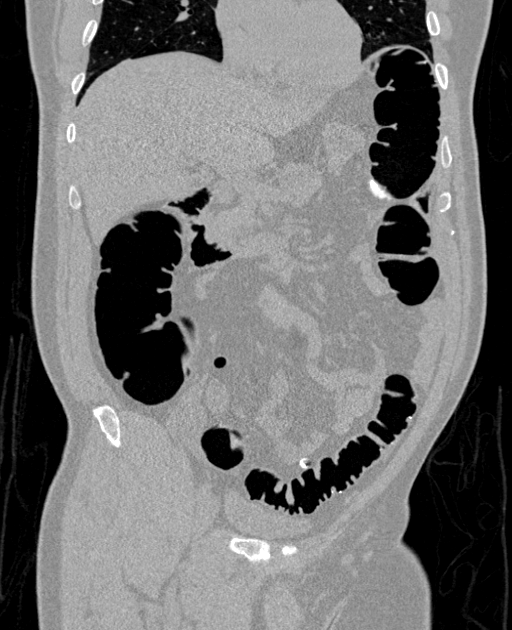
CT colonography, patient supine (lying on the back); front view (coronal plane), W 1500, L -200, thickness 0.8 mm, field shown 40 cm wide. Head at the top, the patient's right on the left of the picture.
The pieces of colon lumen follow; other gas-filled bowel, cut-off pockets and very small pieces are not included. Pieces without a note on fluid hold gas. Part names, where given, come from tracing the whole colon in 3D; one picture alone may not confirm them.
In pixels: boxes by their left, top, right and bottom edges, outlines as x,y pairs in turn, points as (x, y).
8 separate pieces of colon lumen.
Ascending colon near the right colic (hepatic) flexure, on the patient's right, at (l=95, t=211, r=184, b=404): 4.8 cm wide. Sigmoid colon, on the patient's right, at outline (210,429,225,429,227,431,230,450,238,450,242,454,242,458,238,463,228,468,223,468,209,460,201,440,204,433): 2.1 cm wide. Loop of colon, near the midline, at (l=215, t=358, r=225, b=367): 0.7 cm wide. Sigmoid colon, on the patient's left, at outline (363,435,378,446,378,456,367,466,363,464,358,476,349,475,352,484,346,479,345,488,338,491,332,485,329,497,323,492,324,499,319,498,310,512,304,512,299,505,298,512,294,510,292,513,280,504,275,508,273,503,265,501,264,491,258,499,251,499,246,478,257,469,276,478,272,489,275,494,286,486,285,501,293,506,292,481,296,479,304,487,302,474,309,469,319,480,321,462,329,458,337,466,339,453,350,442,359,445,358,437): 1.9 cm wide, gas, with bright residue at its wall. Sigmoid colon near the descending colon, on the patient's left, at outline (392,375,402,376,408,381,412,391,410,402,415,406,415,409,411,415,405,417,405,427,401,428,398,433,393,433,393,438,387,443,370,430,368,426,373,421,381,427,386,427,377,417,383,403,383,394,391,397,404,395,401,391,385,387,386,380): 2.1 cm wide. Left colic (splenic) flexure running into the transverse colon, on the patient's left, at (l=370, t=49, r=439, b=198): 3.8 cm wide, gas-filled; some tagged residue lies along the wall. Descending colon, on the patient's left, at (l=376, t=205, r=429, b=254): 2.7 cm wide. Descending colon, on the patient's left, at (l=379, t=257, r=438, b=304): 2.9 cm wide.